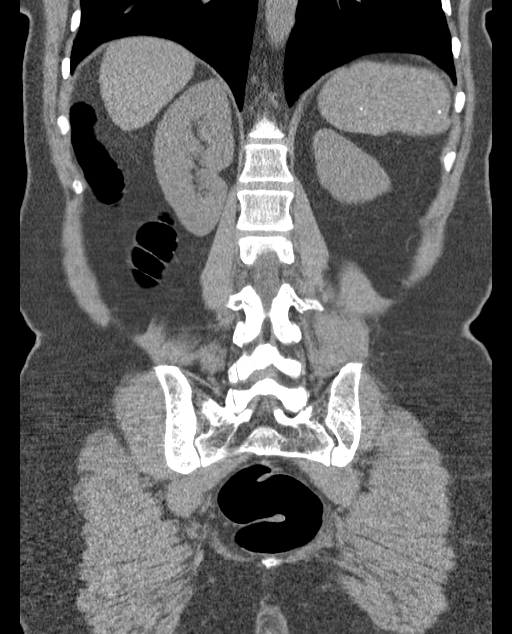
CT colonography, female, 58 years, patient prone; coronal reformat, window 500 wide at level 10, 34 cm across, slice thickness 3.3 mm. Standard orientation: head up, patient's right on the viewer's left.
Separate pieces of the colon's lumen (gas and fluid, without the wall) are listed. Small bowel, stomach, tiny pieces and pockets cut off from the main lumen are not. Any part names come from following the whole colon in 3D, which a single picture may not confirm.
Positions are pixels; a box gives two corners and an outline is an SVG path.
4 separate pieces of colon lumen.
1. Colonic loop, on the patient's right: outline M78 105L88 108L91 112L92 119L88 125L91 138L104 150L115 165L114 170L121 176L119 184L121 188L108 199L102 198L96 191L76 152L72 116Z; 1.9 cm wide; filled with gas.
2. Colonic loop, on the patient's right: outline M138 250L147 253L160 264V266L156 270L155 275L148 273L144 269L136 266L135 261L137 256L136 253Z; 1.0 cm wide; gas only.
3. Colonic loop, on the patient's right: x1=138 y1=223 x2=173 y2=260; 1.8 cm wide; no fluid.
4. Colonic loop, near the midline: outline M254 467L268 469L254 478L257 484L273 476H287L317 498L319 524L308 540L271 552L241 545L239 533L248 527L287 520L284 513L275 512L238 521L223 511L219 496L224 487L235 475Z; 2.9 cm wide; gas-filled, no fluid.